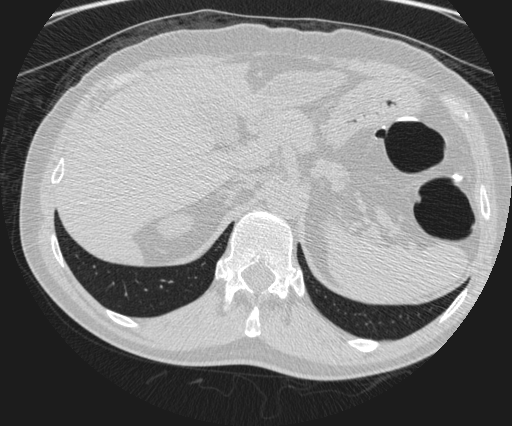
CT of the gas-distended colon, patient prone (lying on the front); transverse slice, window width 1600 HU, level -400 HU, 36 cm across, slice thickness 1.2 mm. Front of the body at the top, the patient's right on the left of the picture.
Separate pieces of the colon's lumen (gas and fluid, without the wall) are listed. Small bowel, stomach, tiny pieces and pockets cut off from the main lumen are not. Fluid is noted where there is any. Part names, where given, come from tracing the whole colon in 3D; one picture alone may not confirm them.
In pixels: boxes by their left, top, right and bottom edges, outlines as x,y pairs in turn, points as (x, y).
Level: about 15 cm above the iliac crests. 2 separate pieces of colon lumen.
1. Colon, on the patient's left: (l=376, t=116, r=443, b=171); 3.4 cm wide; 5% of it is fluid, tagged bright, near 680 HU, up to 5 mm deep, fluid at (l=396, t=116, r=417, b=122).
2. Colon, on the patient's left: (l=414, t=178, r=473, b=239); 3.5 cm wide.